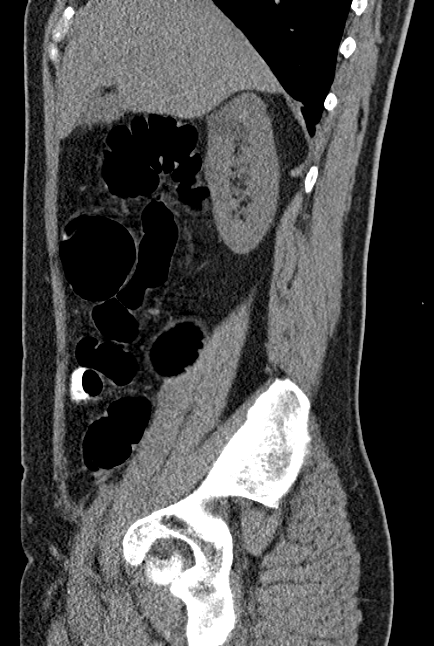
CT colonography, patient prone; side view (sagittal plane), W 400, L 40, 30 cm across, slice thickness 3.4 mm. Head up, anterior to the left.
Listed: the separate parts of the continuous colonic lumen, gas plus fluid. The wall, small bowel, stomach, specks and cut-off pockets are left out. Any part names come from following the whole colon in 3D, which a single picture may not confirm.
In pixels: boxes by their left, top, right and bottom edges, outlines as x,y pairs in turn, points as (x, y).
The plane lies 7 cm right of the midline. Colon lumen: 5 pieces.
Transverse colon at (l=61, t=218, r=133, b=299): 4.4 cm wide, gas-filled, no fluid. Sigmoid colon at outline (125,399,146,401,147,419,138,439,129,442,126,457,117,464,102,466,86,451,87,435,96,422,110,417,109,408,113,404): 2.9 cm wide, no fluid. Right colic (hepatic) flexure at (l=106, t=117, r=200, b=194): 2.6 cm wide, gas-filled, no fluid. Cecum at (l=155, t=328, r=198, b=370): 2.2 cm wide, no fluid. Ascending colon near the right colic (hepatic) flexure at (l=192, t=188, r=206, b=199): 0.7 cm wide, gas-filled, no fluid.